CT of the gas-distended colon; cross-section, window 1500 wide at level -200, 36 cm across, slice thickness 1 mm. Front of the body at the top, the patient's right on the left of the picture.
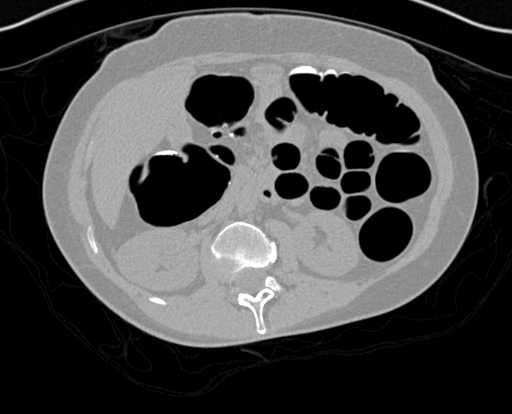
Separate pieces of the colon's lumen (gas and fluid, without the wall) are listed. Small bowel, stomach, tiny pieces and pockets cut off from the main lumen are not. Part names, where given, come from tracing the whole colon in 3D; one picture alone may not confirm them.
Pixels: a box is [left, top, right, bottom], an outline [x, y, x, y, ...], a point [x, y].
Patient prone (lying on the front): fluid settles along the anterior wall.
Level: about 8 cm above the iliac crests. The open lumen of the colon shows in 6 places.
1. Hepatic flexure, on the patient's right: [130, 145, 229, 225]; 4.3 cm wide; a little fluid, tagged bright, near 830 HU, up to 4 mm deep, fluid at [156, 151, 177, 156].
2. Transverse colon, near the midline: [185, 75, 253, 125]; 3.4 cm wide; gas only.
3. Hepatic flexure, near the midline: [210, 146, 233, 163]; 0.9 cm wide; gas only.
4. Transverse colon, on the patient's left: outline [299, 67, 320, 72, 334, 70, 374, 82, 384, 95, 396, 97, 396, 108, 402, 104, 413, 112, 419, 126, 408, 137, 418, 136, 417, 140, 381, 142, 375, 132, 358, 133, 346, 125, 327, 121, 326, 109, 322, 114, 309, 111, 290, 84, 291, 71]; 3.6 cm wide; 5% of it is fluid, contrast-tagged, about 730 HU, up to 8 mm deep, fluid at [291, 67, 340, 77].
5. Descending colon, on the patient's left: [359, 208, 411, 260]; 3.2 cm wide; filled with gas.
6. Transverse colon, on the patient's left: [376, 153, 430, 201]; 3.3 cm wide; no fluid.
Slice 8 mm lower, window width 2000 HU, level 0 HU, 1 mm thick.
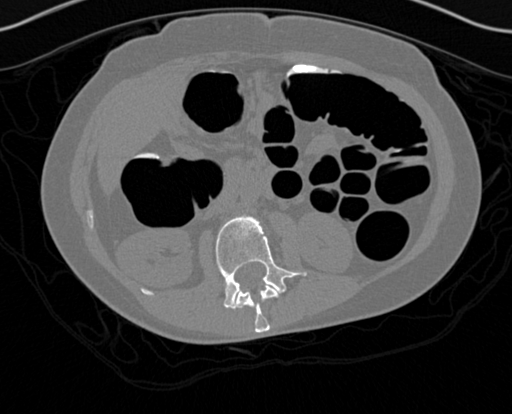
The open lumen of the colon shows in 5 places.
1. Hepatic flexure, on the patient's right: [121, 154, 222, 226]; 4.2 cm wide; a little fluid, tagged (740 HU), up to 5 mm deep, fluid at [134, 154, 160, 160].
2. Transverse colon, on the patient's right: [183, 70, 242, 131]; 3.7 cm wide; no fluid.
3. Transverse colon, on the patient's left: outline [297, 64, 341, 70, 343, 75, 365, 78, 395, 95, 419, 118, 419, 128, 426, 140, 410, 146, 424, 146, 425, 154, 391, 155, 404, 149, 392, 145, 380, 149, 372, 142, 373, 134, 365, 137, 362, 132, 354, 134, 346, 126, 329, 123, 329, 111, 314, 120, 300, 118, 282, 87, 285, 83, 289, 88, 288, 72]; 3.7 cm wide; 5% of it is fluid, tagged (1130 HU), up to 9 mm deep, fluid at [288, 64, 342, 76].
4. Descending colon, on the patient's left: [356, 212, 408, 260]; 3.3 cm wide; no fluid.
5. Transverse colon, on the patient's left: [375, 162, 429, 203]; 2.3 cm wide; gas only.
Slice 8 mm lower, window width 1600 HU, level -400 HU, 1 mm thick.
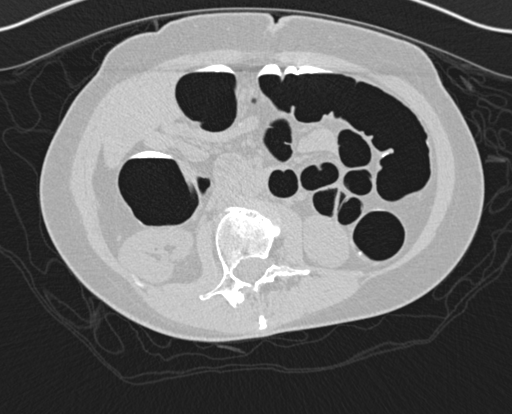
The open lumen of the colon shows in 5 places.
1. Ascending colon near the hepatic flexure, on the patient's right: [119, 151, 197, 224]; 4.4 cm wide; fluid fills about 5%, tagged bright, near 1430 HU, up to 6 mm deep, fluid at [131, 151, 170, 158].
2. Transverse colon, on the patient's right: [176, 65, 235, 131]; 3.7 cm wide; about 5% fluid, contrast-tagged, about 730 HU, up to 6 mm deep, fluid at [197, 65, 232, 73].
3. Hepatic flexure, on the patient's right: [198, 178, 209, 192]; 0.7 cm wide; gas-filled, no fluid.
4. Transverse colon, on the patient's left: outline [268, 64, 281, 69, 313, 66, 329, 70, 353, 79, 356, 84, 375, 87, 400, 102, 415, 116, 426, 135, 429, 175, 423, 186, 397, 199, 382, 197, 377, 190, 377, 176, 383, 167, 380, 161, 394, 149, 380, 150, 372, 142, 372, 134, 335, 116, 333, 110, 323, 113, 318, 120, 302, 121, 296, 118, 293, 104, 289, 111, 279, 108, 260, 86, 259, 72]; 3.4 cm wide; fluid fills about 5%, tagged bright, near 1050 HU, up to 11 mm deep, fluid at [259, 64, 328, 78].
5. Descending colon, on the patient's left: [353, 212, 403, 259]; 3.3 cm wide; gas only.